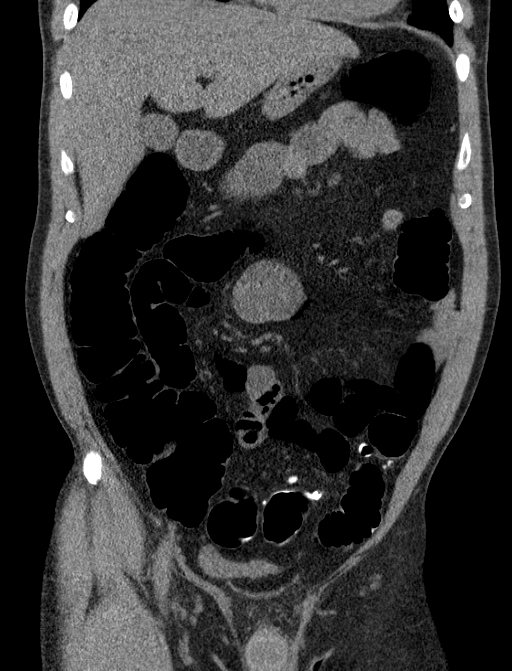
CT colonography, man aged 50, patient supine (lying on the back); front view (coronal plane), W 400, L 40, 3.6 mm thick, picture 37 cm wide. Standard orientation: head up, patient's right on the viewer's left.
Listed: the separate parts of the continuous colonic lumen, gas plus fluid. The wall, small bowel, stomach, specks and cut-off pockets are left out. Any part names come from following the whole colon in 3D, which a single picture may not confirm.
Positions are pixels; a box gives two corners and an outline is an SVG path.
Colon lumen: 10 pieces.
1. Ascending colon, on the patient's right: x1=72 y1=234 x2=137 y2=381; 4.0 cm wide; gas only.
2. Cecum near the ascending colon, on the patient's right: outline M139 356L135 367L148 362L152 370L141 385H159L149 402L172 392L176 407L183 393L203 395L214 408L199 425L217 418L230 434L231 454L219 486L190 524L156 502L149 477L187 436L166 438L148 460L138 461L129 454L131 445H120L108 425V406L129 401L132 394L105 400L100 386Z; 4.1 cm wide; a trace of fluid.
3. Right colic (hepatic) flexure running into the ascending colon, on the patient's right: outline M155 155L165 156L173 162L184 182V202L180 212L170 216L167 229L142 248L110 229L107 221L123 193L130 195L128 184L135 173Z; 3.9 cm wide; no fluid.
4. Sigmoid colon, on the patient's right: x1=209 y1=503 x2=254 y2=544; 2.4 cm wide; gas-filled, no fluid.
5. Sigmoid colon, near the midline: x1=265 y1=493 x2=303 y2=540; 2.4 cm wide; no fluid.
6. Sigmoid colon, on the patient's left: outline M369 468L373 469L382 486L380 495L376 497L379 503L376 508L379 518L377 523L368 526L367 535L360 533L358 541L350 539L346 543L339 541L337 544L322 541L320 526L325 524L327 518L332 520L334 513L346 515L343 499L349 495L350 489L358 488L352 479L356 473Z; 2.3 cm wide; gas only.
7. Left colic (splenic) flexure, on the patient's left: x1=351 y1=64 x2=374 y2=98; 1.7 cm wide; gas only.
8. Junction of the sigmoid and descending colon, on the patient's left: x1=370 y1=415 x2=415 y2=454; 2.5 cm wide; gas only.
9. Left colic (splenic) flexure, on the patient's left: x1=378 y1=52 x2=428 y2=114; 3.0 cm wide; no fluid.
10. Descending colon, on the patient's left: x1=395 y1=219 x2=449 y2=298; 3.3 cm wide; no fluid.